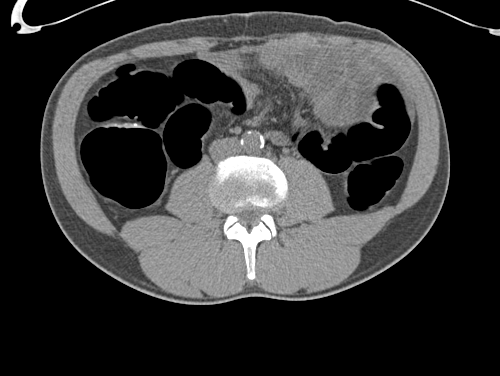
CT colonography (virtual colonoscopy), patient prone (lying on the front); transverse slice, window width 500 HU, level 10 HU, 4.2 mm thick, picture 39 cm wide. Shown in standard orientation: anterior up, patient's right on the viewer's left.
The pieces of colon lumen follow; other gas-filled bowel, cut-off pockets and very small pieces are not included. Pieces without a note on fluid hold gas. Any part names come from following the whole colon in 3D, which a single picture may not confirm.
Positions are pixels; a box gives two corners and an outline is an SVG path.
Level: about 2 cm above the top of the iliac crests. 4 separate pieces of colon lumen.
1. Ascending colon, on the patient's right: x1=82 y1=128 x2=165 y2=207; 4.3 cm wide.
2. Transverse colon, on the patient's right: outline M94 99H97L101 104L107 112V116L99 119L90 113V104Z; 1.1 cm wide.
3. Transverse colon, on the patient's right: x1=100 y1=73 x2=173 y2=126; 3.4 cm wide.
4. Descending colon, on the patient's left: outline M392 157L401 162L400 171L396 177L387 171V175L393 183L383 190L377 201L370 203L350 193L349 178L357 174L355 169L359 165L373 167L378 161Z; 2.5 cm wide.